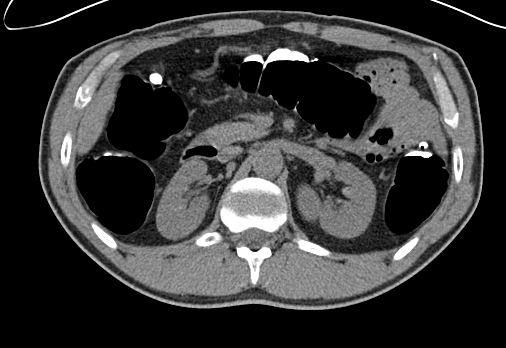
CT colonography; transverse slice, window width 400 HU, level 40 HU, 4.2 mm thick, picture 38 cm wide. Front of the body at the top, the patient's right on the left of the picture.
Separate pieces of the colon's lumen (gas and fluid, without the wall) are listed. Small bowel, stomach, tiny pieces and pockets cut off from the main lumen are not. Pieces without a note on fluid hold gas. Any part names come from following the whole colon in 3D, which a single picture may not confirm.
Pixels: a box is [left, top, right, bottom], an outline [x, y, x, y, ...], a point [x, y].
Patient prone: fluid settles along the anterior wall.
Level: about 12 cm above the top of the iliac crests. 5 separate pieces of colon lumen.
1. Ascending colon, on the patient's right: [78, 157, 153, 232]; 4.5 cm wide.
2. Transverse colon, on the patient's right: [109, 77, 186, 149]; 3.6 cm wide.
3. Transverse colon near the right colic (hepatic) flexure, on the patient's right: [139, 145, 162, 157]; 0.8 cm wide.
4. Transverse colon, on the patient's left: outline [279, 49, 298, 52, 332, 66, 339, 73, 349, 74, 350, 87, 356, 79, 368, 86, 369, 93, 361, 106, 367, 109, 355, 131, 352, 132, 353, 125, 345, 133, 334, 135, 330, 132, 333, 122, 325, 131, 319, 129, 317, 124, 322, 116, 318, 114, 313, 122, 307, 120, 298, 110, 299, 98, 291, 107, 279, 102, 271, 92, 262, 92, 263, 74, 266, 81, 270, 71, 268, 64, 260, 65, 253, 88, 243, 85, 244, 60, 253, 55, 264, 60]; 3.6 cm wide; about 10% fluid, tagged (960 HU), fluid at [244, 49, 316, 66].
5. Descending colon, on the patient's left: [386, 151, 446, 231]; 3.5 cm wide; 5% of it is fluid, contrast-tagged, about 850 HU, up to 7 mm deep, fluid at [405, 151, 431, 159].